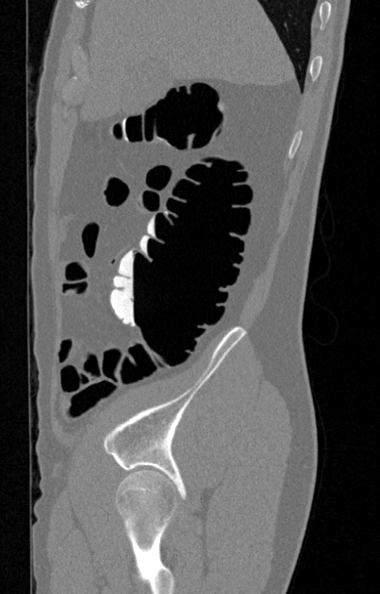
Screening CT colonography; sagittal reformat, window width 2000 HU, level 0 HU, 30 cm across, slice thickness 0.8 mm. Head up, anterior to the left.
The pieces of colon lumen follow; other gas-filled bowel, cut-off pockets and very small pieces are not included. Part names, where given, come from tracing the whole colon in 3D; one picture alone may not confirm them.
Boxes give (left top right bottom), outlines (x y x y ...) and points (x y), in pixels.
The fluid lies against the front wall of the bowel, so the patient is prone (face down).
The plane lies 9 cm right of the midline. The open lumen of the colon shows in 4 places.
| Part | Place | Width | Content |
| --- | --- | --- | --- |
| cecum near the ascending colon | outline (206 159 242 167 236 171 245 172 245 179 231 184 249 186 251 199 230 206 248 209 249 223 244 234 228 232 243 249 242 259 231 264 238 268 235 281 217 288 227 294 214 304 223 312 213 324 198 324 204 330 193 338 193 349 186 348 183 361 170 365 138 325 119 318 110 295 125 254 153 261 140 246 151 217 161 213 174 224 169 214 179 216 168 209 168 200 187 200 173 189 182 179 199 185 186 172 197 164 210 168) | 6.3 cm | about 10% fluid, tagged (930 HU), up to 22 mm deep, fluid at (140 216 156 253) and (110 253 137 326) |
| transverse colon | (114 124 121 137) | 0.6 cm | gas-filled; some tagged residue lies along the wall |
| transverse colon near the hepatic flexure | (126 116 141 141) | 1.2 cm | filled with gas |
| transverse colon running into the hepatic flexure | (145 83 221 149) | 3.5 cm | gas, with bright residue at its wall |